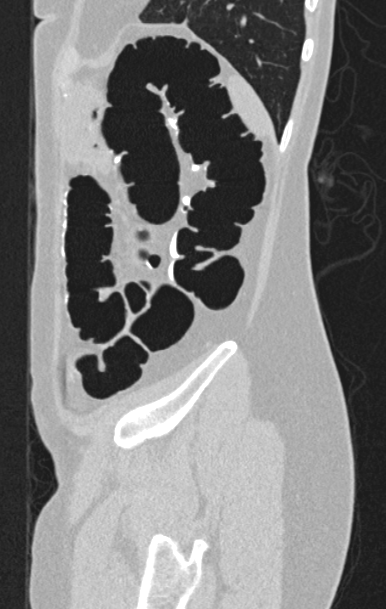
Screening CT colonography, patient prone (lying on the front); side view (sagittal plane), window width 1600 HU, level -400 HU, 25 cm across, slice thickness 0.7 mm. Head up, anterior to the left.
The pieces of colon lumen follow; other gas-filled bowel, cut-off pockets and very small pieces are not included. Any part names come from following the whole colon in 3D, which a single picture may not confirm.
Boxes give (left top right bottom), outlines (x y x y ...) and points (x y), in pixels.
The plane lies 10 cm left of the midline. Colon lumen: 5 pieces.
1. Transverse colon: (63 175 124 342); 2.8 cm wide; gas-filled; some tagged residue lies along the wall.
2. Sigmoid colon: outline (123 337 132 339 147 354 146 360 138 363 139 377 129 386 118 389 104 398 89 394 84 388 83 374 77 367 77 361 82 357 94 355 96 369 105 372 104 351); 2.2 cm wide; no fluid.
3. Stretch from the descending colon to the transverse colon: outline (158 36 183 39 185 49 198 44 216 58 219 71 207 87 219 84 231 105 220 117 236 114 246 129 239 136 252 134 261 142 263 191 250 207 252 217 233 222 240 229 238 241 227 249 193 247 212 254 191 270 204 270 228 255 243 272 234 298 221 308 208 307 169 276 172 261 186 257 172 257 173 236 182 229 199 231 188 223 192 198 217 181 207 176 209 159 195 163 181 146 178 120 185 109 175 112 166 95 169 85 144 86 159 97 157 111 178 164 178 202 169 219 153 223 141 217 129 197 135 182 127 183 115 163 129 152 116 153 102 130 106 109 113 106 108 81 120 53); 3.6 cm wide; under 5% fluid, contrast-tagged, about 1050 HU, up to 6 mm deep, fluid at (115 156 122 166), (170 235 178 258) and (169 260 176 279).
4. Transverse colon: (125 282 145 311); 1.1 cm wide; filled with gas.
5. Sigmoid colon: outline (162 286 175 288 184 294 192 304 193 316 177 341 165 348 151 350 131 331 131 327 137 318 151 307 152 298); 2.8 cm wide; gas only.